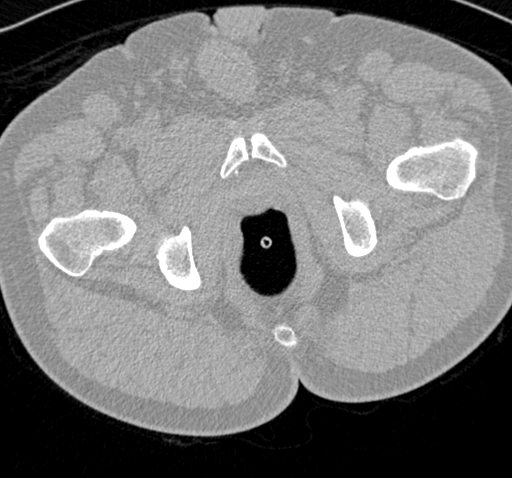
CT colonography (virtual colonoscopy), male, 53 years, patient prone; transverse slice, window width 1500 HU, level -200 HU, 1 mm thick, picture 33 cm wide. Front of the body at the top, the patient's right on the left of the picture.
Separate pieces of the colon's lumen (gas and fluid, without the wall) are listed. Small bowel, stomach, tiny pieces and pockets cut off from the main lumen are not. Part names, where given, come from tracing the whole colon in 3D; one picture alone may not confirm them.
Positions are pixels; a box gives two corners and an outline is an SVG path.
Height: about 16 cm below the top of the iliac crests. The open lumen of the colon shows in one place.
1. Rectum, near the midline: x1=241 y1=209 x2=295 y2=294; 3.3 cm wide; filled with gas.